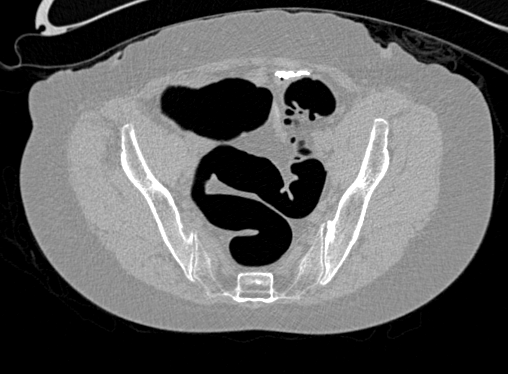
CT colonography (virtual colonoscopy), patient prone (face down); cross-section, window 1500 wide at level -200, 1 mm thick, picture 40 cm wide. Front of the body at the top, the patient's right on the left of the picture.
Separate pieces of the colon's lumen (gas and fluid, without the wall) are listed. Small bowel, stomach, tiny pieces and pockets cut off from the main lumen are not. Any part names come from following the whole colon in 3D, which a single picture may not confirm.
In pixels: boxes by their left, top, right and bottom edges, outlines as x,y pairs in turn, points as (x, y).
The slice lies about 8 cm below the top of the iliac crests. 3 separate pieces of colon lumen.
1. Cecum, on the patient's right: (l=162, t=78, r=272, b=139); 4.4 cm wide; no fluid.
2. Sigmoid colon, across the midline: outline (218,146,230,146,270,161,283,183,279,192,286,192,291,201,294,196,290,184,299,179,291,166,314,159,323,167,325,176,317,202,301,217,287,216,257,193,228,185,214,172,203,182,206,195,254,200,286,221,291,232,289,245,272,262,239,263,230,251,232,239,255,236,259,230,215,225,192,197,201,159); 2.8 cm wide; filled with gas.
3. Sigmoid colon, on the patient's left: outline (303,78,309,78,312,81,317,80,329,90,334,99,334,108,330,113,323,115,313,112,314,118,310,119,309,108,301,107,293,99,290,102,295,108,285,102,285,93,288,87); 2.3 cm wide; gas only.
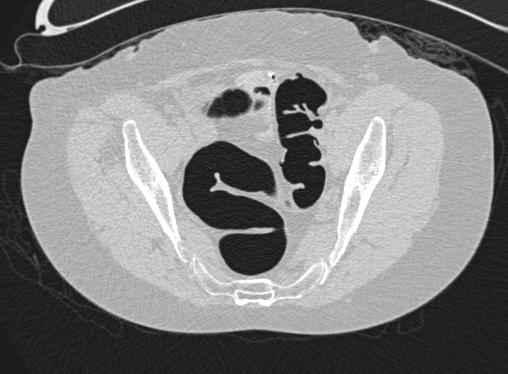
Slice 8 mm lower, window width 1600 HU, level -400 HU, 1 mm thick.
3 separate pieces of colon lumen.
1. Sigmoid colon near the rectum, near the midline: outline (220,141,264,162,272,173,274,185,270,193,232,186,221,179,218,171,213,173,215,182,208,189,257,201,280,217,284,250,267,270,247,274,232,269,222,255,220,241,232,234,261,235,278,228,215,227,195,213,184,199,185,169,190,160,202,148); 3.1 cm wide; gas only.
2. Cecum, near the midline: (l=209, t=90, r=250, b=115); 1.8 cm wide; filled with gas.
3. Sigmoid colon, on the patient's left: outline (297,74,314,82,325,93,324,102,316,108,317,115,305,102,301,103,304,109,294,103,294,109,281,111,284,115,302,113,311,122,321,122,320,127,312,124,306,130,283,137,307,134,316,139,312,143,320,157,307,164,321,166,324,180,319,196,305,207,300,207,293,197,293,192,304,189,305,185,300,181,289,181,280,165,285,161,288,149,281,142,276,112,278,88,286,80,297,79); 2.1 cm wide; filled with gas.
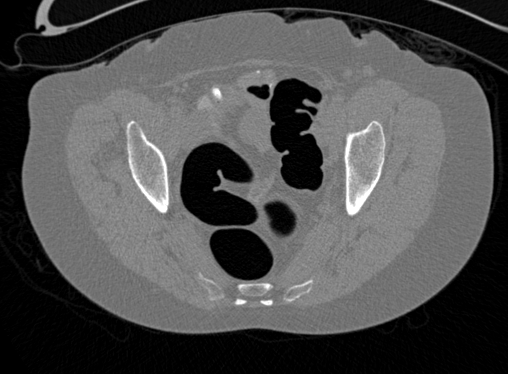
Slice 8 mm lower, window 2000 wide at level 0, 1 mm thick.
The open lumen of the colon shows in 4 places.
1. Sigmoid colon, on the patient's right: (l=181, t=143, r=256, b=224); 2.6 cm wide; gas-filled, no fluid.
2. Sigmoid colon near the rectum, near the midline: (l=210, t=229, r=272, b=279); 3.6 cm wide; filled with gas.
3. Rectum, near the midline: outline (276,202,284,205,294,218,293,224,288,232,282,233,281,231,273,227,271,223,273,219,267,211,266,206,269,204,272,205,273,203,275,204); 1.6 cm wide; filled with gas.
4. Sigmoid colon, on the patient's left: (l=270, t=79, r=322, b=189); 2.9 cm wide; gas only.